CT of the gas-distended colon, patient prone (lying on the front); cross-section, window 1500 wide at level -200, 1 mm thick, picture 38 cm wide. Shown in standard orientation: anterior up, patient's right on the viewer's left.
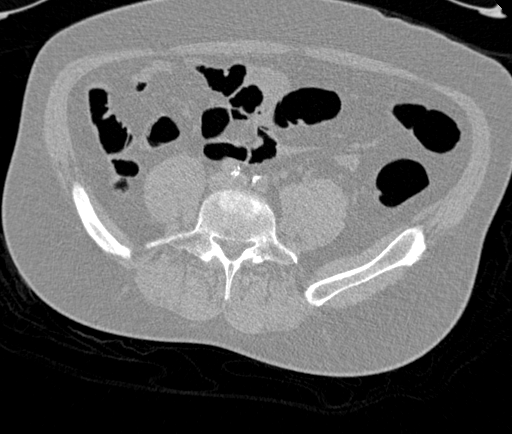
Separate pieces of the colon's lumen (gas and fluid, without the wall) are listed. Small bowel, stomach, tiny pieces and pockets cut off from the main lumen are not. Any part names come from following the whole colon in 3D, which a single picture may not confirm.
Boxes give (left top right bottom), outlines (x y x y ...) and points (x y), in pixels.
Level: about 1 cm below the top of the iliac crests. 3 separate pieces of colon lumen.
1. Sigmoid colon, on the patient's left: (275 88 340 126); 2.5 cm wide; gas only.
2. Junction of the sigmoid and descending colon, on the patient's left: (377 160 428 205); 2.8 cm wide; filled with gas.
3. Sigmoid colon, on the patient's left: outline (404 104 422 106 426 111 437 111 451 119 459 132 458 139 452 147 441 152 427 148 415 135 413 127 406 127 394 113 395 106); 2.7 cm wide; filled with gas.